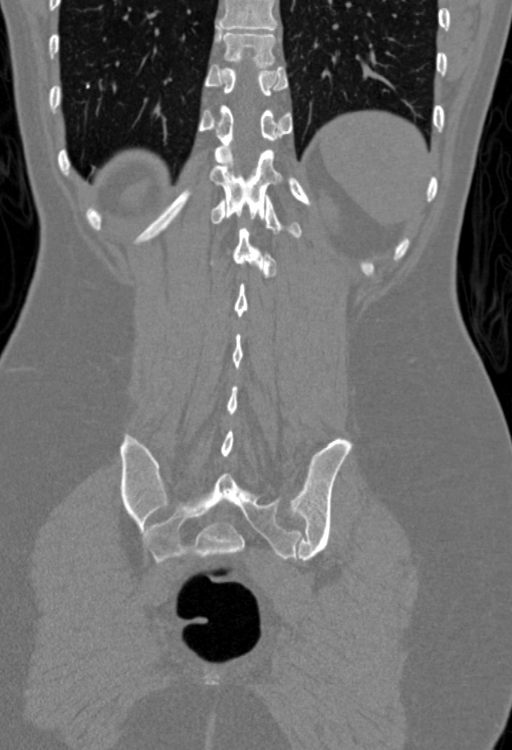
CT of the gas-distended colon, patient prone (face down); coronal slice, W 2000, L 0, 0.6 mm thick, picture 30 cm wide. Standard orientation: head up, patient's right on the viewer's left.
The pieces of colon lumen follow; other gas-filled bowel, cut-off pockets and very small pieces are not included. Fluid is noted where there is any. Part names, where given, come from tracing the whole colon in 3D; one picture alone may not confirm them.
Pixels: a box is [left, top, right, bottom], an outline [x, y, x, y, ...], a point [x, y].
Colon lumen: one piece.
1. Rectum: [178, 575, 259, 660]; 3.0 cm wide.